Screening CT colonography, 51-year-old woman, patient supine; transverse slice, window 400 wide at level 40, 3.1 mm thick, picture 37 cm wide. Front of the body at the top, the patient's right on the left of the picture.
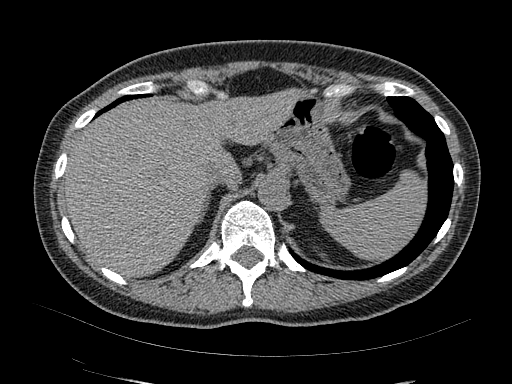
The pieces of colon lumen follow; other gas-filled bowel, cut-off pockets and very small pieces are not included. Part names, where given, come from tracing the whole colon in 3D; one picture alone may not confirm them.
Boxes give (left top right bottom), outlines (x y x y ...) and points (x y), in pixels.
Height: about 16 cm above the iliac crests. One piece of colon lumen.
Left colic (splenic) flexure, on the patient's left, at (353 130 392 175): 2.7 cm wide, filled with gas.